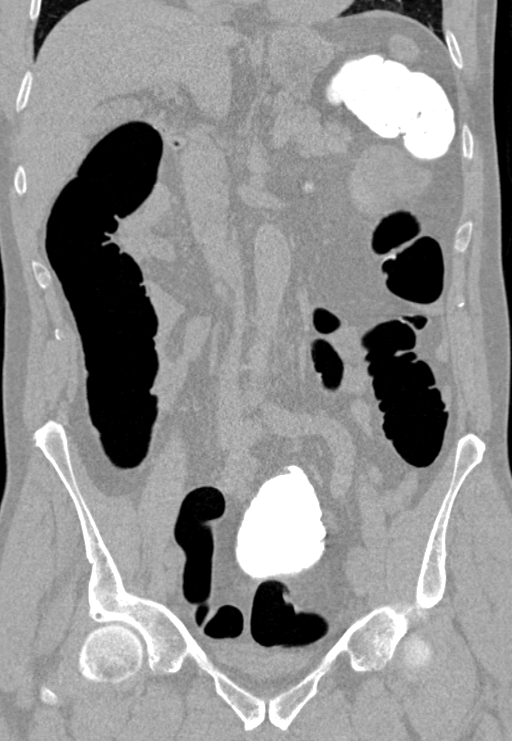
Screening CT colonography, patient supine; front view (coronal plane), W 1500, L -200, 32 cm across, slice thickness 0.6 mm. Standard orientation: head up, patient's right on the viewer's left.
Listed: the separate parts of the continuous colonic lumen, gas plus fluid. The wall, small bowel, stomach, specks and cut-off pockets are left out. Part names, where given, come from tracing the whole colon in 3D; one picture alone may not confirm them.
Positions are pixels; a box gives two corners and an outline is an SVG path.
The open lumen of the colon shows in 10 places.
1. Colon, on the patient's right: outline M133 122L145 123L160 137L155 180L134 210L122 217L113 214L116 228L112 233L105 230L103 234L109 238L100 244H115L119 254H127L136 263L141 274L138 285L143 286L156 317V330L151 338L157 369L148 389L156 398V414L145 455L133 466H120L105 451L101 433L93 424L82 338L63 285L49 260L46 239L54 204L64 187L78 176L87 155L110 132Z; 4.7 cm wide; filled with gas.
2. Colon, on the patient's right: outline M204 487L216 489L223 498L224 506L218 517L201 523L209 529L212 541L209 591L204 600L190 601L183 587L187 555L176 540L175 528L185 498L195 489Z; 2.0 cm wide; gas-filled, no fluid.
3. Colon, on the patient's right: x1=196 y1=605 x2=207 y2=624; 0.6 cm wide; no fluid.
4. Colon, near the midline: x1=205 y1=606 x2=242 y2=637; 1.8 cm wide; no fluid.
5. Colon, near the midline: x1=236 y1=474 x2=325 y2=578; 5.1 cm wide; filled with fluid, tagged (1140 HU).
6. Colon, near the midline: outline M269 582L282 586V600L285 605L292 606L296 615L313 614L321 618L326 625L323 635L307 644L262 645L256 641L251 632L254 597L259 586Z; 2.7 cm wide; filled with gas.
7. Colon, on the patient's left: outline M368 55H379L402 64L410 72H420L442 91L451 109L453 134L440 156L415 157L405 147L403 131L382 136L344 103L331 102L327 89L343 65Z; 4.3 cm wide; fluid-filled, almost no gas, contrast-tagged, about 730 HU.
8. Colon, on the patient's left: outline M390 321L405 324L414 335L412 347L396 350L392 355L400 357L411 352L415 356L411 363L422 361L428 366L434 383L427 388L438 390L442 411L447 414L441 445L427 465L409 463L383 428L386 412L379 406L382 399L375 393L374 376L368 369L371 362L366 359L369 349L363 339L376 326Z; 3.6 cm wide; gas only.
9. Colon, on the patient's left: x1=373 y1=212 x2=418 y2=253; 1.8 cm wide; gas only.
10. Colon, on the patient's left: x1=383 y1=236 x2=442 y2=302; 3.2 cm wide; gas only.